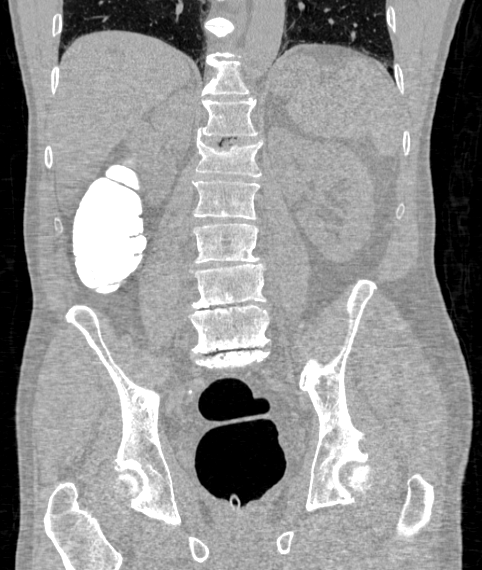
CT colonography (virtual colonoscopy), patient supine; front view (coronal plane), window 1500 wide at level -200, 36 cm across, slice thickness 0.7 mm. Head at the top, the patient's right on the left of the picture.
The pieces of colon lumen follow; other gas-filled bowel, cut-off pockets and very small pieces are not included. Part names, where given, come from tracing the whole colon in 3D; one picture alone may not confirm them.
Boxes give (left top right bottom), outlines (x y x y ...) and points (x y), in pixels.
Colon lumen: 3 pieces.
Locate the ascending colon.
On the patient's right, (73 165 145 292), 5.0 cm wide, filled with fluid, contrast-tagged, about 1130 HU.
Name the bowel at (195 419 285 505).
Rectum, 5.3 cm wide, gas-filled, no fluid.
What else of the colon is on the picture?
Rectum near the sigmoid colon, near the midline, (199 379 268 420), 3.0 cm wide, gas only.